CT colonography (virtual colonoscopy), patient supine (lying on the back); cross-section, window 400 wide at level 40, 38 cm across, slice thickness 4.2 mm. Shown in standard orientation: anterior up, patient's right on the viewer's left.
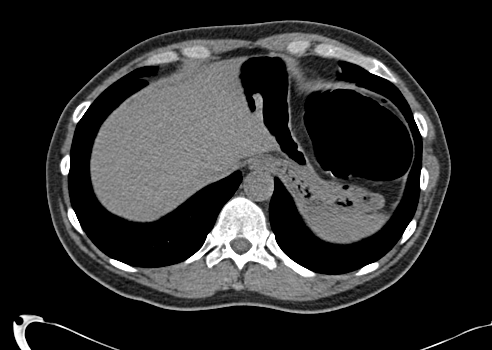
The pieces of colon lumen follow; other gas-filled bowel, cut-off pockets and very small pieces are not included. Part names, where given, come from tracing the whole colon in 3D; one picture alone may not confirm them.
Boxes give (left top right bottom), outlines (x y x y ...) and points (x y), in pixels.
Level: about 20 cm above the iliac crests. 2 separate pieces of colon lumen.
| Part | Side | Place | Width | Content |
| --- | --- | --- | --- | --- |
| splenic flexure running into the transverse colon | on the patient's left | (305 94 324 120) | 0.4 cm | filled with gas |
| splenic flexure | on the patient's left | (308 90 410 178) | 5.9 cm | gas only |
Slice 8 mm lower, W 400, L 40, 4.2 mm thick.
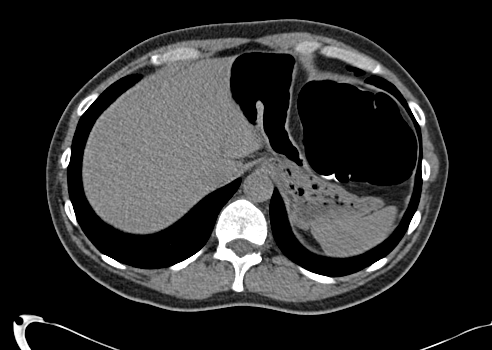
The open lumen of the colon shows in one place.
| Part | Side | Place | Width | Content |
| --- | --- | --- | --- | --- |
| splenic flexure running into the transverse colon | on the patient's left | (299 82 415 184) | 5.9 cm | under 5% fluid, contrast-tagged, about 350 HU, up to 5 mm deep, fluid at (323 172 335 178) |
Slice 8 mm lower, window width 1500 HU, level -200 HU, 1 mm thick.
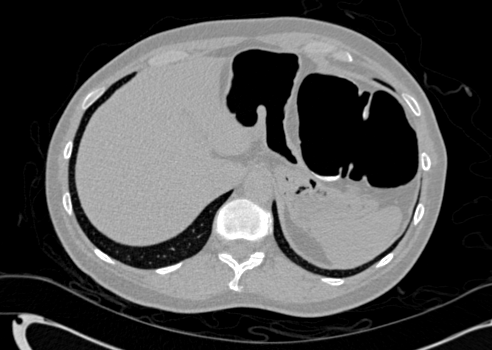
One piece of colon lumen.
| Part | Side | Place | Width | Content |
| --- | --- | --- | --- | --- |
| splenic flexure running into the transverse colon | on the patient's left | (297 74 417 187) | 5.1 cm | under 5% fluid, tagged (470 HU), up to 6 mm deep, fluid at (315 173 339 180) |